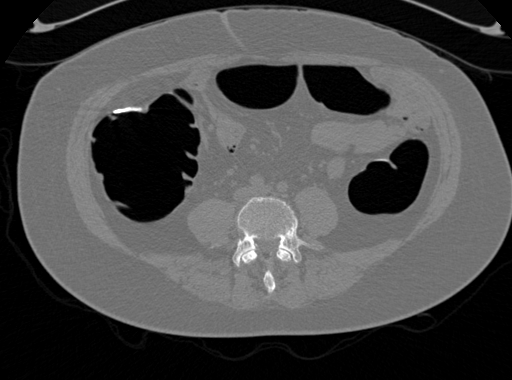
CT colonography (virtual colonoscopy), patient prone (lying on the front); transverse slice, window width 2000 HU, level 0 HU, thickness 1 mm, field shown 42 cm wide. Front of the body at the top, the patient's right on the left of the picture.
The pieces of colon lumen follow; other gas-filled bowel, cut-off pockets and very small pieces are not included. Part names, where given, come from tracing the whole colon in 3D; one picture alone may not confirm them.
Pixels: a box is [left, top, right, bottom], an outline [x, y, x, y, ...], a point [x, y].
Level: about 1 cm above the top of the iliac crests. 5 separate pieces of colon lumen.
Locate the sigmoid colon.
Near the midline, [216, 65, 296, 108], 3.4 cm wide, no fluid; on the patient's left, [303, 66, 389, 114], 3.6 cm wide, filled with gas.
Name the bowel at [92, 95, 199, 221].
Cecum near the ascending colon, 6.9 cm wide, gas, with bright residue at its wall.
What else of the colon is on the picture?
Cecum, on the patient's right, [175, 89, 191, 102], 0.6 cm wide, filled with gas.
Descending colon, on the patient's left, [349, 140, 427, 213], 3.9 cm wide, gas-filled, no fluid.